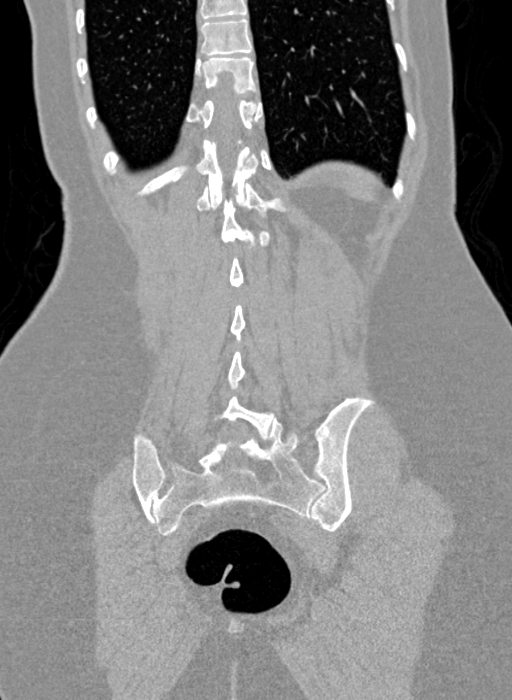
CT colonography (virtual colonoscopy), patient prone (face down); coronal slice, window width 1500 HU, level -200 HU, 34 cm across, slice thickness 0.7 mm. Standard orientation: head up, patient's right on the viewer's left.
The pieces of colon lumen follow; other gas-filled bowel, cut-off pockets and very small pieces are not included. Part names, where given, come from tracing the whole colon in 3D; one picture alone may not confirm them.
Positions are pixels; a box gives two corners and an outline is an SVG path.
Colon lumen: one piece.
1. Rectum near the sigmoid colon, near the midline: x1=186 y1=530 x2=290 y2=612; 3.3 cm wide; no fluid.